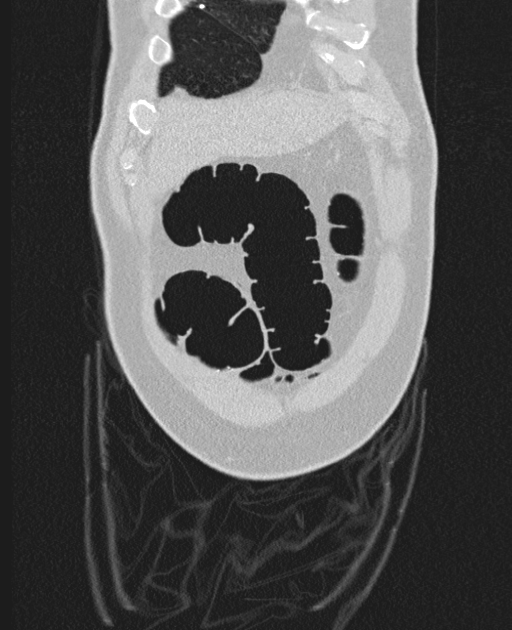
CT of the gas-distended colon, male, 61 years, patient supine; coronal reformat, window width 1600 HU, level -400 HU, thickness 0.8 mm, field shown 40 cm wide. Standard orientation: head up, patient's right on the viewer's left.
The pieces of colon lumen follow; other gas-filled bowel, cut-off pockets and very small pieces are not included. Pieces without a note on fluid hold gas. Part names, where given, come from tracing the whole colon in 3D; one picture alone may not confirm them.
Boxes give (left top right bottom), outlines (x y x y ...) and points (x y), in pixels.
Colon lumen: 4 pieces.
1. Cecum near the ascending colon, near the midline: (155 270 263 368); 4.2 cm wide.
2. Transverse colon running into the hepatic flexure, across the midline: outline (231 163 240 171 253 166 257 182 262 174 282 175 308 201 303 208 313 216 315 235 304 239 316 241 318 259 311 262 320 265 322 276 312 283 326 286 331 304 325 331 313 335 316 345 326 340 328 354 304 369 284 368 273 357 281 347 269 345 268 332 275 328 264 323 265 306 257 305 251 291 258 280 245 266 249 254 242 244 253 223 238 241 232 236 225 243 206 241 199 224 199 241 192 245 179 245 166 232 163 210 189 175 210 166 215 177 218 165); 4.9 cm wide.
3. Transverse colon, on the patient's left: (329 195 362 254); 2.1 cm wide.
4. Transverse colon, on the patient's left: (338 259 356 280); 1.4 cm wide.